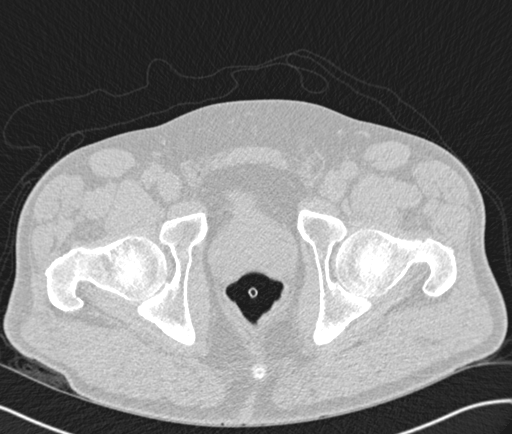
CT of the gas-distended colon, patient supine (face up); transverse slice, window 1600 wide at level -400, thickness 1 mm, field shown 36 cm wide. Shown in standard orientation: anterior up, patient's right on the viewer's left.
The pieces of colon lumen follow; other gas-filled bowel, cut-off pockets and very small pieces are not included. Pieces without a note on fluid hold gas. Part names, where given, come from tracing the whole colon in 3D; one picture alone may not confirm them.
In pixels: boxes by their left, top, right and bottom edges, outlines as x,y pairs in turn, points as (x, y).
Level: about 17 cm below the iliac crests. One piece of colon lumen.
1. Rectum, near the midline: outline (253,273,261,274,282,285,279,296,254,322,244,315,236,301,226,291,229,286,235,284,243,276); 2.8 cm wide.
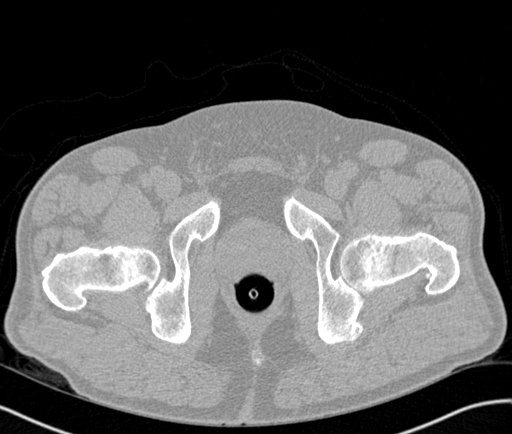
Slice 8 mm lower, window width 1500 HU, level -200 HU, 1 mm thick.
Colon lumen: one piece.
1. Rectum, near the midline: (l=235, t=275, r=273, b=310); 2.5 cm wide.
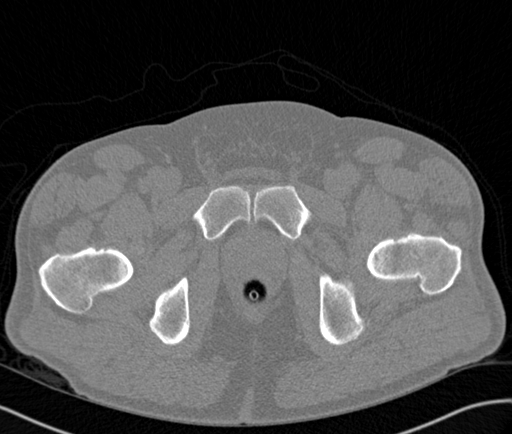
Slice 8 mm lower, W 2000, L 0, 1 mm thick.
One piece of colon lumen.
1. Rectum, near the midline: (l=245, t=281, r=264, b=296); 0.6 cm wide.